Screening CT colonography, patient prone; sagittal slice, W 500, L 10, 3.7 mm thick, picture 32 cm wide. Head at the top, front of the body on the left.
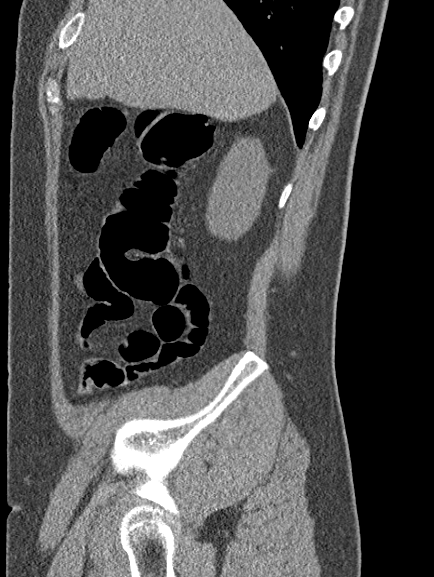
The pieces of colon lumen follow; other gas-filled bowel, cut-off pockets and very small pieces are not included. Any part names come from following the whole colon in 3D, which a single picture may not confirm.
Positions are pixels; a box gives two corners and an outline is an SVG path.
The plane lies 9 cm right of the midline. Colon lumen: 4 pieces.
| Part | Place | Width | Content |
| --- | --- | --- | --- |
| transverse colon | outline M96 109L103 117L106 116L104 109L118 112L124 123L120 131L113 136L112 142L101 152L93 168L84 171L77 169L71 161L70 151L82 119L89 111Z | 2.6 cm | gas only |
| cecum near the ascending colon | outline M148 172L170 179L175 190L171 202L161 200L169 207L168 217L150 218L166 228L164 245L156 251L129 246L122 256L129 263L163 259L171 266L176 286L164 303L137 297L118 285L107 269L100 246L109 217L138 211L124 203L122 197L126 190L143 191L136 184L144 183L143 176Z | 2.8 cm | filled with gas |
| transverse colon running into the right colic (hepatic) flexure | x1=136 y1=112 x2=153 y2=133 | 0.7 cm | no fluid |
| right colic (hepatic) flexure | x1=142 y1=115 x2=213 y2=164 | 3.2 cm | gas only |